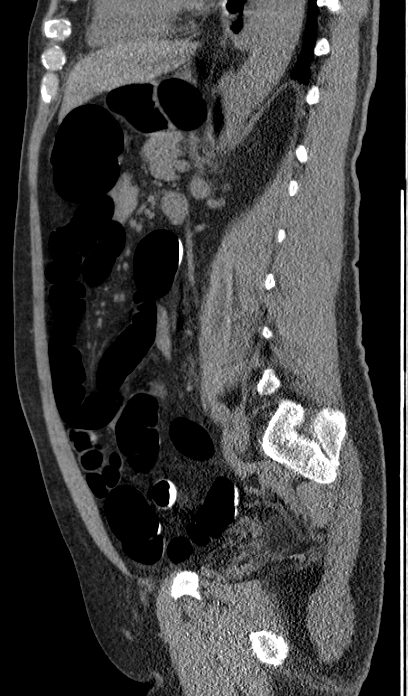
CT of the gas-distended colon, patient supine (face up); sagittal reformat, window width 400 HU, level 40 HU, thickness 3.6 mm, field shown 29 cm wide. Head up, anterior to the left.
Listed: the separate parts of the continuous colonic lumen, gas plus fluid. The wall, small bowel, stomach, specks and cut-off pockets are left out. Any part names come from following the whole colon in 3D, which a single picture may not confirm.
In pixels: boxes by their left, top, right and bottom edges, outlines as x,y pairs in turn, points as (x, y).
The plane lies 3 cm left of the midline. Colon lumen: 9 pieces.
1. Colon: (l=52, t=107, r=121, b=200); 3.7 cm wide; filled with gas.
2. Colon: (l=106, t=488, r=160, b=560); 3.0 cm wide; gas-filled, no fluid.
3. Colon: (l=117, t=395, r=156, b=466); 2.0 cm wide; no fluid.
4. Colon: (l=135, t=231, r=177, b=296); 3.0 cm wide; gas, with bright residue at its wall.
5. Colon: (l=161, t=82, r=202, b=127); 2.3 cm wide; no fluid.
6. Colon: (l=170, t=540, r=188, b=560); 1.1 cm wide; no fluid.
7. Colon: (l=173, t=422, r=210, b=457); 1.9 cm wide; no fluid.
8. Colon: (l=191, t=527, r=204, b=539); 0.6 cm wide; gas only.
9. Colon: outline (221,480,228,482,236,490,237,513,235,517,223,525,217,535,213,536,196,518,199,510,206,506,208,496,215,483); 2.2 cm wide; fluid fills about 10%, about 190 HU, up to 5 mm deep, fluid at (l=231, t=488, r=237, b=517).